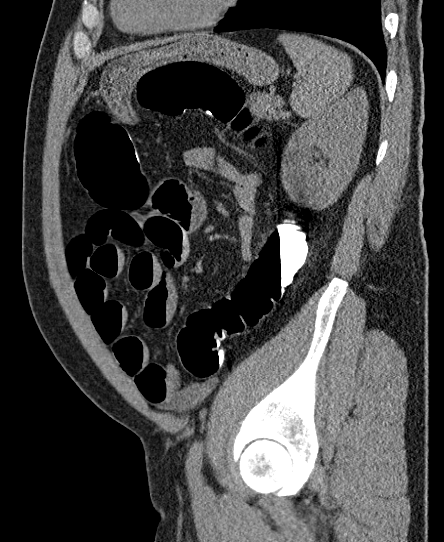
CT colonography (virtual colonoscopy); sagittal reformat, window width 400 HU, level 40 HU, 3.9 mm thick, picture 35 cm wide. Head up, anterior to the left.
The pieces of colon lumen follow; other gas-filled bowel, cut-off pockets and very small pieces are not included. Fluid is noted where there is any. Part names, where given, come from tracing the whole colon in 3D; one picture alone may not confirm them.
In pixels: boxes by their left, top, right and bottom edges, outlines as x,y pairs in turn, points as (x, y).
Position: supine (face up), as the fluid layers on the back side.
The plane lies 8 cm left of the midline. The open lumen of the colon shows in 4 places.
1. Transverse colon: (l=76, t=115, r=145, b=207); 4.5 cm wide.
2. Splenic flexure: (l=138, t=62, r=243, b=120); 3.5 cm wide.
3. Stretch from the sigmoid colon to the descending colon: outline (279,231,304,235,305,257,291,281,282,287,276,299,266,297,271,304,253,323,248,323,237,310,242,324,239,330,228,332,221,325,220,335,216,329,212,331,212,339,219,340,222,352,221,363,213,371,198,374,188,369,178,346,180,333,190,327,188,322,197,312,212,310,218,303,233,299,271,237); 3.1 cm wide; 20% of it is fluid, tagged (1160 HU), up to 23 mm deep, fluid at (l=277, t=231, r=306, b=292) and (l=214, t=339, r=222, b=363).
4. Descending colon near the splenic flexure: (l=235, t=113, r=246, b=126); 0.8 cm wide.